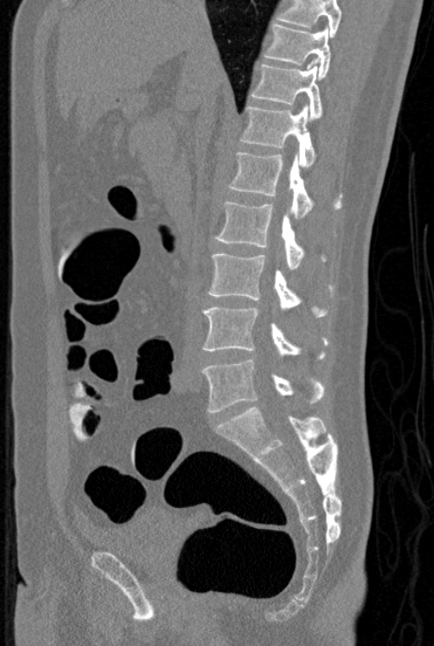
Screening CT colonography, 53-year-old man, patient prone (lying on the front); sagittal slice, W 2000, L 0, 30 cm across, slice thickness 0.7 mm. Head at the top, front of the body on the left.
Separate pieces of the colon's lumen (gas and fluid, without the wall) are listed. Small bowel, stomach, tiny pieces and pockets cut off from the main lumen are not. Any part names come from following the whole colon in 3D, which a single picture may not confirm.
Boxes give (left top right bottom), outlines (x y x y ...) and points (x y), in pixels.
The plane lies 1 cm right of the midline. The open lumen of the colon shows in 5 places.
1. Transverse colon: (58 229 139 300); 3.9 cm wide; a little fluid, tagged (600 HU), up to 8 mm deep, fluid at (58 254 68 276).
2. Sigmoid colon: (85 466 145 522); 2.9 cm wide; gas-filled, no fluid.
3. Sigmoid colon: (131 428 181 479); 2.7 cm wide; a little fluid, tagged (450 HU), up to 3 mm deep, fluid at (131 452 135 464).
4. Rectum near the sigmoid colon: outline (199 452 216 453 241 468 279 504 285 523 247 520 229 510 215 513 204 501 181 507 171 505 164 493 169 477 188 456); 3.4 cm wide; gas-filled, no fluid.
5. Rectum: (178 518 295 597); 4.7 cm wide; gas only.